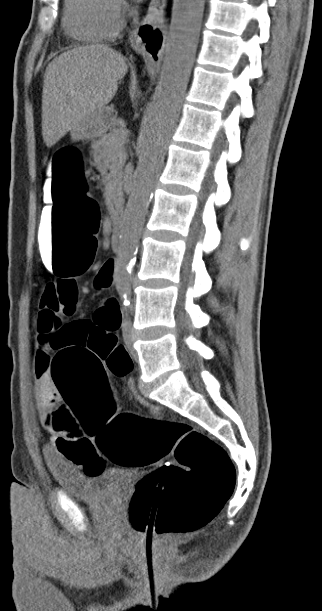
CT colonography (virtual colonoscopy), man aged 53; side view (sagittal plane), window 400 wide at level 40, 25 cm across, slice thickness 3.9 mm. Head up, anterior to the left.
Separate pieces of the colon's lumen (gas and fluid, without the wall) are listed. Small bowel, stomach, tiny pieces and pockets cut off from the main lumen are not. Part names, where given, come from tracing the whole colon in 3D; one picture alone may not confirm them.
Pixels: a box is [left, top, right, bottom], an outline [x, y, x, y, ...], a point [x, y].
Position: prone, as the fluid layers on the anterior side.
The plane lies in the midline. The open lumen of the colon shows in 5 places.
Transverse colon at [38, 149, 98, 275]: 4.2 cm wide, about 20% fluid, tagged bright, near 550 HU, up to 13 mm deep, fluid at [38, 165, 53, 271]. Sigmoid colon near the rectum at outline [68, 348, 82, 348, 91, 353, 101, 364, 106, 379, 113, 411, 92, 434, 86, 430, 52, 375, 54, 358]: 3.8 cm wide, gas only. Upper rectum or lowest sigmoid colon at outline [121, 414, 128, 414, 142, 421, 190, 428, 180, 434, 168, 451, 154, 461, 142, 465, 120, 464, 104, 452, 97, 437]: 3.8 cm wide, no fluid. Rectum at outline [194, 433, 226, 454, 234, 473, 230, 493, 202, 525, 158, 531, 163, 491, 169, 487, 169, 470, 165, 466, 152, 482, 154, 489, 145, 523, 138, 529, 131, 518, 137, 485, 166, 464, 190, 473, 192, 468, 180, 462, 175, 452]: 4.2 cm wide, no fluid. Colonic loop at [148, 495, 157, 535]: 0.3 cm wide, gas only.